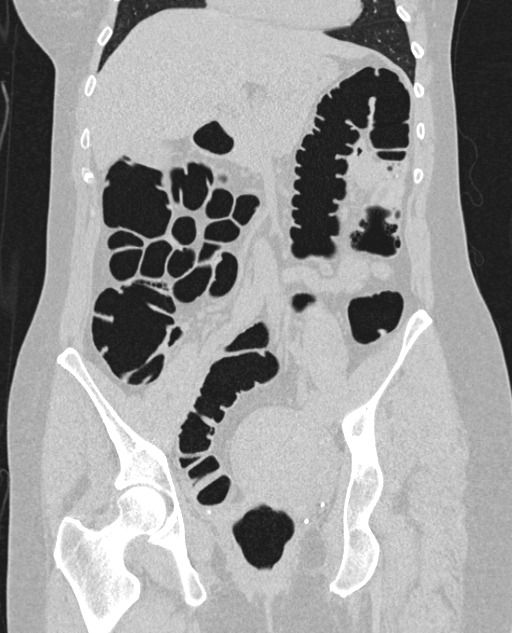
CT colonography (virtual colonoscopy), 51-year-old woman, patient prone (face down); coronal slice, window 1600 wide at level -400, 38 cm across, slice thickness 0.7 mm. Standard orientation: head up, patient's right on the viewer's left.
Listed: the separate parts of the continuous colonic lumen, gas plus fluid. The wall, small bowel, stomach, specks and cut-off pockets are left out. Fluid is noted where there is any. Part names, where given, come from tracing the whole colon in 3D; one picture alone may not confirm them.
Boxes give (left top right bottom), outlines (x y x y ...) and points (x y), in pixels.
The open lumen of the colon shows in 13 places.
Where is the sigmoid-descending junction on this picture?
On the patient's left, (348 291 402 343), 2.6 cm wide.
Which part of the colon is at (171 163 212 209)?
Transverse colon, 1.8 cm wide.
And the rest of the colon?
Cecum, on the patient's right, (92 284 174 383), 3.8 cm wide.
Transverse colon, on the patient's right, (103 161 170 237), 4.0 cm wide.
Sigmoid colon, on the patient's right, (179 413 213 452), 1.9 cm wide.
Sigmoid colon, on the patient's right, (180 457 197 467), 0.6 cm wide.
Sigmoid colon, on the patient's right, outline (209 456 212 456 216 460 218 464 217 468 206 472 204 475 199 477 191 477 189 475 189 471), 1.0 cm wide.
Sigmoid colon, near the midline, outline (266 352 277 362 277 369 269 379 263 382 254 380 250 388 241 388 238 392 236 390 235 398 229 406 219 405 218 409 223 415 218 422 212 416 198 412 194 405 202 395 201 388 214 363 223 358 248 353 265 357), 2.6 cm wide.
Sigmoid colon, on the patient's right, outline (223 476 228 479 228 487 224 497 220 502 213 504 201 503 197 497 199 493 209 484), 1.5 cm wide.
Rectum, near the midline, (233 507 292 567), 3.5 cm wide.
Splenic flexure running into the transverse colon, on the patient's left, outline (367 67 376 77 379 69 395 73 407 92 408 118 402 122 407 145 374 146 374 95 367 99 364 127 344 120 358 137 344 143 348 154 333 157 346 164 343 174 334 174 344 181 344 195 331 199 337 207 327 214 338 225 328 237 333 251 297 257 290 233 302 227 292 215 299 209 292 199 301 193 294 187 301 178 295 172 302 166 297 151 306 150 302 143 313 129 321 131 315 119 325 120 317 113 323 97 331 99 332 90), 2.8 cm wide.
Descending colon, on the patient's left, (351 204 399 255), 2.5 cm wide, a trace of fluid.
Descending colon near the splenic flexure, on the patient's left, (378 152 404 160), 0.6 cm wide.